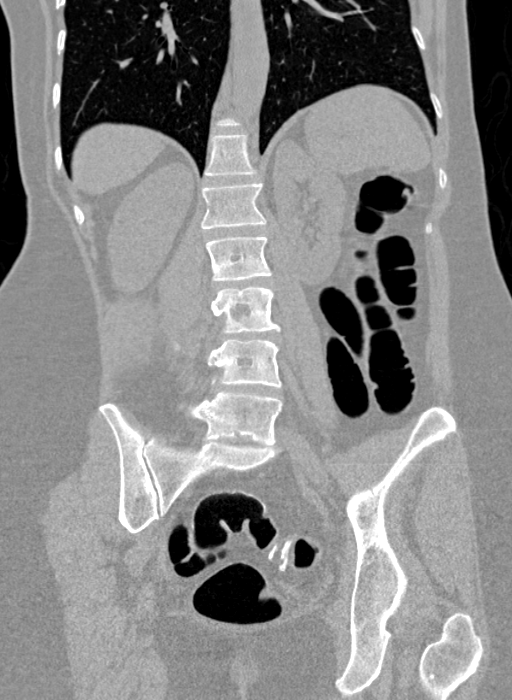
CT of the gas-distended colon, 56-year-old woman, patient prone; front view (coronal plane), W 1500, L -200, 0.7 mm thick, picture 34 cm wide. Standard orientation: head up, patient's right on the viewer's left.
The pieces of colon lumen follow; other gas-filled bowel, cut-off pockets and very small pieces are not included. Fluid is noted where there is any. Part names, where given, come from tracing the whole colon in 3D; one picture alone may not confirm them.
Positions are pixels; a box gives two corners and an outline is an SVG path.
The open lumen of the colon shows in 8 places.
| Part | Side | Place | Width | Content |
| --- | --- | --- | --- | --- |
| rectum | near the midline | x1=194 y1=564 x2=280 y2=623 | 3.5 cm | gas |
| sigmoid colon | near the midline | outline M215 495L216 502L227 496H233L234 499L235 496L238 499L241 496L254 500L259 508L261 506L259 518L267 519L275 531L267 544L263 547L257 544L256 537L250 529L251 519L244 517L240 529H235L234 532L227 520L220 518L217 523L226 535L225 540L217 545L200 546L195 534L196 512L203 500Z | 1.7 cm | gas, with bright residue at its wall |
| sigmoid colon | on the patient's left | x1=295 y1=540 x2=314 y2=566 | 1.2 cm | gas |
| descending colon running into the left colic (splenic) flexure | on the patient's left | outline M381 176L391 177L404 184L400 197L405 201L398 210H378L367 206L369 210L375 212L382 219L373 232H363L356 226V214L360 210L361 203V189L363 184L374 181Z | 2.2 cm | gas |
| descending colon | on the patient's left | x1=357 y1=277 x2=377 y2=303 | 1.2 cm | gas |
| descending colon | on the patient's left | outline M372 306L383 308L387 314L390 323L383 329L394 331L402 356L407 360L402 368L409 367L412 375L409 380L413 383L410 399L398 411L382 409L375 394L379 386L370 375L371 339L383 329L370 326L366 310Z | 2.2 cm | gas |
| transverse colon near the left colic (splenic) flexure | on the patient's left | x1=378 y1=236 x2=415 y2=304 | 1.9 cm | gas |
| transverse colon | on the patient's left | x1=398 y1=308 x2=413 y2=318 | 0.6 cm | gas |